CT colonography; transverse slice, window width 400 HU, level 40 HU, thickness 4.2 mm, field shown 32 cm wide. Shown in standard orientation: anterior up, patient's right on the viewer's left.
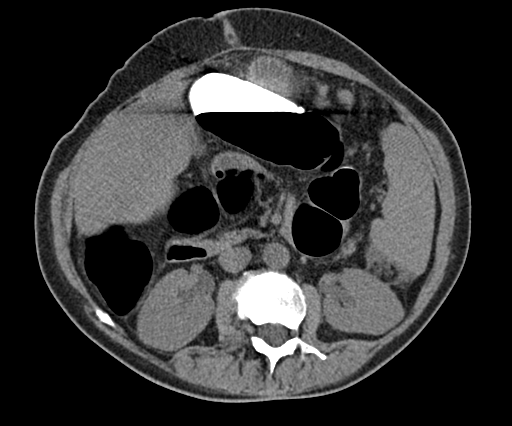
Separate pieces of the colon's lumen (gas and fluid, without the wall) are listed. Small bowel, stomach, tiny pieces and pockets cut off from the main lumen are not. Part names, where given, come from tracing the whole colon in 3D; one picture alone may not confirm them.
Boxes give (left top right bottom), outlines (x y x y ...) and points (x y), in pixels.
Position: prone (face down), as the fluid layers on the front side.
Height: about 7 cm above the top of the iliac crests. 7 separate pieces of colon lumen.
1. Colon, on the patient's right: (88 239 150 312); 3.4 cm wide; no fluid.
2. Colon, on the patient's right: (173 190 216 230); 2.2 cm wide; no fluid.
3. Colon, across the midline: outline (212 73 256 85 305 114 316 114 337 134 331 150 314 166 300 167 259 155 208 128 195 113 195 84); 3.9 cm wide; about 35% fluid, tagged bright, near 1060 HU, up to 27 mm deep, fluid at (195 73 304 115).
4. Colon, near the midline: (220 181 246 208); 1.6 cm wide; gas only.
5. Colon, on the patient's left: (293 208 340 254); 2.7 cm wide; gas only.
6. Colon, on the patient's left: (310 170 357 217); 2.2 cm wide; filled with gas.
7. Colon, on the patient's left: (326 147 341 166); 0.4 cm wide; gas-filled, no fluid.